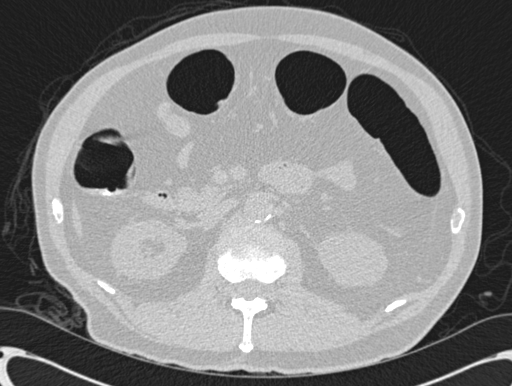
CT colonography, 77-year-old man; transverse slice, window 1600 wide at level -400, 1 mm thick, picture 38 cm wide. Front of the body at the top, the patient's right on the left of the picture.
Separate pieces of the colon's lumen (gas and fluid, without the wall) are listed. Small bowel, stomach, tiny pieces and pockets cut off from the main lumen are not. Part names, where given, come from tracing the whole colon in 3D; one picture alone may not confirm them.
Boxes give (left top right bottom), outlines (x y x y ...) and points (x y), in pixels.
The fluid lies against the back wall of the bowel, so the patient is supine (lying on the back).
The slice lies about 10 cm above the top of the iliac crests. The open lumen of the colon shows in 4 places.
| Part | Side | Place | Width | Content |
| --- | --- | --- | --- | --- |
| colon | on the patient's right | (75 130 132 195) | 3.6 cm | fluid fills about 10%, about 190 HU, up to 7 mm deep, fluid at (87 187 122 195) |
| colon | on the patient's right | (167 50 233 113) | 4.1 cm | filled with gas |
| colon | on the patient's left | (275 51 345 113) | 4.3 cm | no fluid |
| colon | on the patient's left | outline (361 75 374 76 388 85 416 117 438 168 439 186 434 194 427 195 412 187 381 139 372 136 349 110 349 87) | 3.5 cm | gas-filled, no fluid |
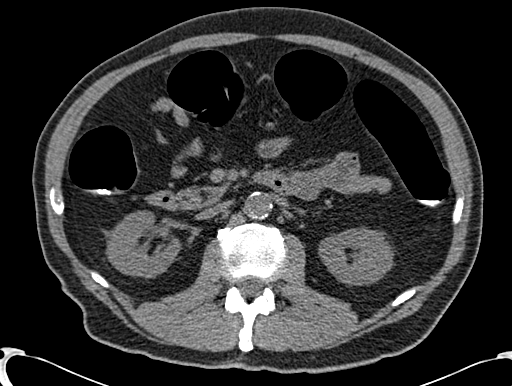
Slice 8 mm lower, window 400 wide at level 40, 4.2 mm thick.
Colon lumen: 5 pieces.
| Part | Side | Place | Width | Content |
| --- | --- | --- | --- | --- |
| colon | on the patient's right | (70 127 135 193) | 4.2 cm | under 5% fluid, tagged bright, near 290 HU, up to 5 mm deep, fluid at (89 187 109 193) |
| colon | on the patient's right | outline (204 52 215 52 229 64 230 74 227 79 218 79 220 90 229 105 233 101 230 96 233 80 239 83 237 100 229 115 219 123 212 122 213 114 206 120 200 118 212 107 211 104 198 111 188 109 176 102 169 91 169 79 175 68 191 56) | 3.7 cm | no fluid |
| colon | on the patient's left | (275 51 345 109) | 4.0 cm | gas-filled, no fluid |
| colon | on the patient's left | (295 108 314 117) | 0.6 cm | no fluid |
| colon | on the patient's left | outline (364 84 375 84 389 92 422 126 448 177 440 202 429 205 415 196 368 127 356 100 357 91) | 3.2 cm | under 5% fluid, tagged (300 HU), up to 6 mm deep, fluid at (419 198 442 205) |
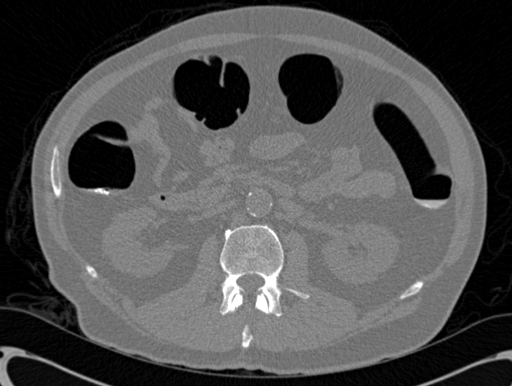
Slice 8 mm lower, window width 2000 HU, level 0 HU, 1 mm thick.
Colon lumen: 4 pieces.
| Part | Side | Place | Width | Content |
| --- | --- | --- | --- | --- |
| colon | on the patient's right | (69 121 134 193) | 3.8 cm | 5% of it is fluid, tagged bright, near 340 HU, up to 5 mm deep, fluid at (87 187 123 193) |
| colon | on the patient's right | (174 57 248 129) | 3.3 cm | filled with gas |
| colon | on the patient's left | (279 54 340 123) | 3.9 cm | gas only |
| colon | on the patient's left | outline (381 104 395 106 413 126 433 162 430 173 449 178 446 201 437 208 427 208 416 201 395 150 375 122 374 111) | 2.5 cm | about 5% fluid, tagged bright, near 350 HU, up to 8 mm deep, fluid at (416 198 446 208) |